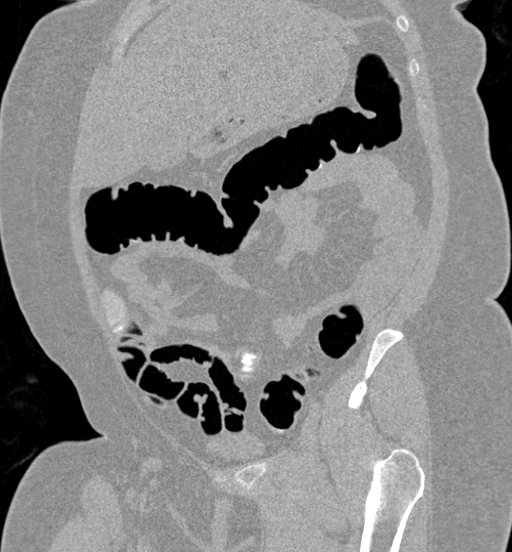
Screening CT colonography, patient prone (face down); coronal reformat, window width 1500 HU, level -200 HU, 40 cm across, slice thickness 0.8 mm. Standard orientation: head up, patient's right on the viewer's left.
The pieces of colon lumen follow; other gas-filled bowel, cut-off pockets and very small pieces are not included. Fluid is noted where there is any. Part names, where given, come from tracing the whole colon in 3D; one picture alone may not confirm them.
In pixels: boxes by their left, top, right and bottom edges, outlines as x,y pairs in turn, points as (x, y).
4 separate pieces of colon lumen.
1. Transverse colon near the splenic flexure, across the midline: outline (367,55,381,60,397,87,395,139,371,149,359,142,346,152,331,138,333,157,305,168,299,184,263,187,267,196,252,201,258,213,231,252,191,246,183,235,171,240,169,230,163,240,153,232,150,240,127,238,128,244,119,243,113,253,91,246,89,199,110,188,114,201,119,189,127,192,135,182,154,189,179,187,191,198,204,193,223,226,232,228,222,204,230,198,223,183,245,155,337,108,376,117,355,92,358,66); 3.8 cm wide; gas-filled; some tagged residue lies along the wall.
2. Cecum, on the patient's right: outline (127,288,132,288,136,291,138,289,148,291,145,293,143,298,145,301,144,304,149,308,143,308,141,306,141,302,130,302,130,305,136,306,130,307,123,312,118,309,101,307,101,304,98,301,98,295,101,292,110,291,119,294,125,294); 1.4 cm wide; filled with fluid, about 120 HU.
3. Sigmoid colon, near the midline: outline (285,375,297,382,304,390,303,393,296,389,291,390,292,395,299,402,300,406,293,411,292,421,288,427,281,428,269,422,261,411,260,405,261,400,266,400,270,395,264,389,268,383,278,382); 2.3 cm wide.
4. Junction of the sigmoid and descending colon, on the patient's left: outline (345,306,352,306,358,312,362,326,359,333,354,335,354,342,341,355,336,357,325,352,321,346,319,335,324,328,323,322,327,316,335,315,342,320,346,318,347,314,340,310); 2.5 cm wide.